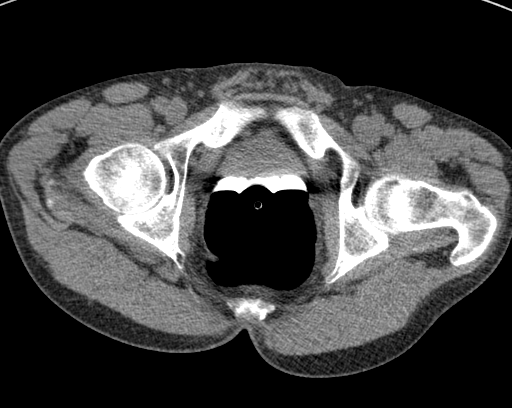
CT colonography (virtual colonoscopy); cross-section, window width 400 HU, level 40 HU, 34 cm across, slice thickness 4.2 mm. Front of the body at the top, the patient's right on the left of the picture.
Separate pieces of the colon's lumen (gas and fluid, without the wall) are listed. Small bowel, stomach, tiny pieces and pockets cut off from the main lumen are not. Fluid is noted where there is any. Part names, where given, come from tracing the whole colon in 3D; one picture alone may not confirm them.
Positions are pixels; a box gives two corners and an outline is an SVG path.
The fluid lies against the anterior wall of the bowel, so the patient is prone (lying on the front).
The slice lies about 16 cm below the top of the iliac crests. Colon lumen: one piece.
1. Rectum, near the midline: x1=206 y1=175 x2=312 y2=286; 6.5 cm wide; about 15% fluid, tagged bright, near 500 HU, up to 17 mm deep, fluid at x1=214 y1=175 x2=305 y2=199.